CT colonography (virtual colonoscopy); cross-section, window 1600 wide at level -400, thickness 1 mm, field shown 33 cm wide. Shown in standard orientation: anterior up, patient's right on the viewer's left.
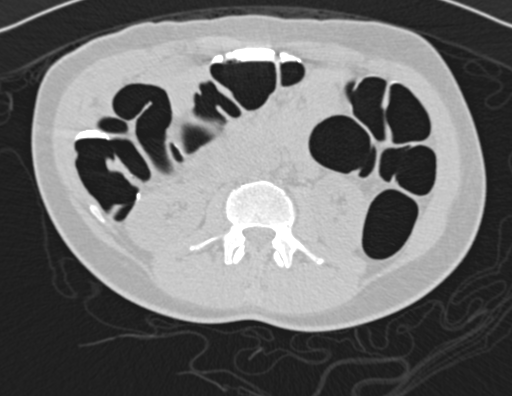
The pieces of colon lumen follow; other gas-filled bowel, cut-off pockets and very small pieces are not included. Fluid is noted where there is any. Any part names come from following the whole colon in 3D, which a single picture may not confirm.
Positions are pixels; a box gives two corners and an outline is an SVG path.
Patient prone (lying on the front): fluid settles along the front wall.
Level: about 7 cm above the iliac crests. Colon lumen: 8 pieces.
| Part | Side | Place | Width | Content |
| --- | --- | --- | --- | --- |
| hepatic flexure running into the ascending colon | on the patient's right | outline M86 130L105 134L107 141L130 142L149 172L148 177L142 179L115 152L112 158H104L105 167L110 173H119L137 190L131 207L121 219H116V216L125 204L113 203L108 209L103 208L79 174L76 136Z | 2.0 cm | fluid fills about 5%, tagged (1240 HU), up to 8 mm deep, fluid at x1=76 y1=130 x2=105 y2=141 |
| transverse colon near the hepatic flexure | on the patient's right | outline M209 82L220 94L237 108L239 111L238 115H231L217 103L214 105V108L222 119L217 117L202 116L199 113H196L195 96L196 94L201 96L202 91L200 86Z | 1.3 cm | gas |
| transverse colon | near the midline | outline M245 48H266L293 56L299 60L303 74L299 80L284 85L281 64L274 62V88L259 106L248 109L211 72L214 57Z | 3.2 cm | fluid fills about 30%, tagged (1000 HU), up to 11 mm deep, fluid at x1=212 y1=48 x2=299 y2=64 |
| sigmoid colon | on the patient's left | x1=310 y1=116 x2=374 y2=176 | 3.4 cm | gas |
| transverse colon | on the patient's left | outline M366 78H378L385 82L379 104L383 114L382 139L376 138L369 127L354 113L353 104L347 93L349 84L353 83L351 90L354 92Z | 1.8 cm | gas |
| descending colon | on the patient's left | x1=363 y1=190 x2=417 y2=258 | 3.0 cm | gas |
| sigmoid colon | on the patient's left | x1=380 y1=146 x2=435 y2=194 | 2.5 cm | gas |
| transverse colon | on the patient's left | x1=385 y1=84 x2=429 y2=142 | 2.5 cm | gas |